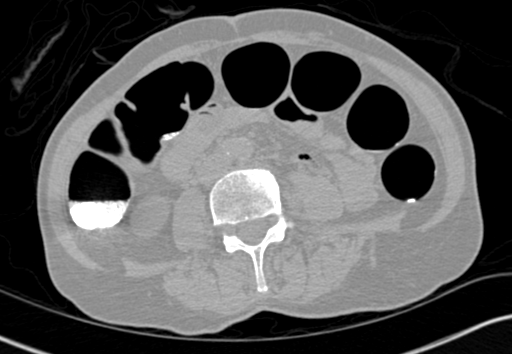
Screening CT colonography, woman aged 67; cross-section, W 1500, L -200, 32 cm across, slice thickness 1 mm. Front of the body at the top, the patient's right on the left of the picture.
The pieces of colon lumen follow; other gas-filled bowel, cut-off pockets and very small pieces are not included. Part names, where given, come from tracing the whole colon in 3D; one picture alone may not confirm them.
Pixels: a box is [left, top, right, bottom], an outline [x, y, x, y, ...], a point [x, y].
The fluid lies against the posterior wall of the bowel, so the patient is supine (face up).
Height: about 1 cm above the top of the iliac crests. 7 separate pieces of colon lumen.
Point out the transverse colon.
On the patient's right, outline [173, 62, 203, 65, 211, 75, 213, 87, 209, 97, 193, 109, 190, 95, 185, 92, 179, 103, 179, 108, 187, 113, 183, 125, 163, 133, 158, 139, 158, 149, 150, 160, 144, 161, 133, 154, 115, 109, 123, 103, 135, 112, 137, 107, 126, 93, 144, 77], 2.9 cm wide, gas, with bright residue at its wall; near the midline, [222, 43, 289, 107], 3.8 cm wide, gas-filled, no fluid; on the patient's left, [291, 52, 360, 110], 3.7 cm wide, gas only; on the patient's left, [347, 85, 408, 152], 3.6 cm wide, no fluid.
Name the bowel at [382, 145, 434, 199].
Descending colon, 3.1 cm wide, gas only.
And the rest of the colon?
Right colic (hepatic) flexure running into the ascending colon, on the patient's right, [69, 152, 129, 228], 3.6 cm wide, 35% of it is fluid, contrast-tagged, about 2490 HU, up to 19 mm deep, fluid at [74, 198, 127, 228].
Cecum-ascending junction, on the patient's right, outline [105, 120, 110, 122, 114, 131, 114, 137, 120, 147, 119, 151, 116, 153, 105, 151, 90, 145, 89, 139, 93, 131, 101, 122], 1.5 cm wide, filled with gas.